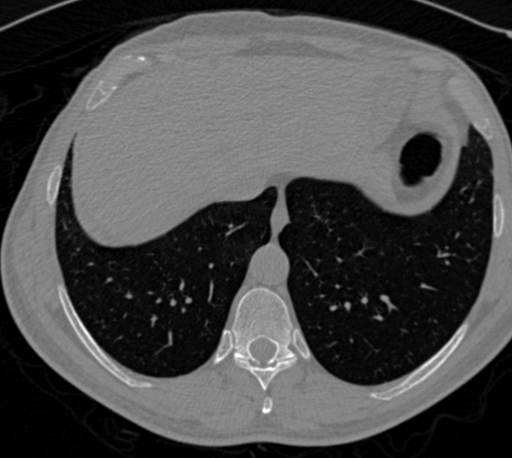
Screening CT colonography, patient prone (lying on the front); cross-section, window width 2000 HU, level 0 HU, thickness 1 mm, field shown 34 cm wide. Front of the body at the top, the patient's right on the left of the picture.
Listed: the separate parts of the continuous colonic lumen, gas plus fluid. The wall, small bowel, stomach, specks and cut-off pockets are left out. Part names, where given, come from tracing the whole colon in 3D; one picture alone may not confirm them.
Positions are pixels; a box gives two corners and an outline is an SVG path.
Height: about 20 cm above the iliac crests. Colon lumen: one piece.
1. Splenic flexure, on the patient's left: x1=400 y1=134 x2=440 y2=183; 2.5 cm wide; no fluid.